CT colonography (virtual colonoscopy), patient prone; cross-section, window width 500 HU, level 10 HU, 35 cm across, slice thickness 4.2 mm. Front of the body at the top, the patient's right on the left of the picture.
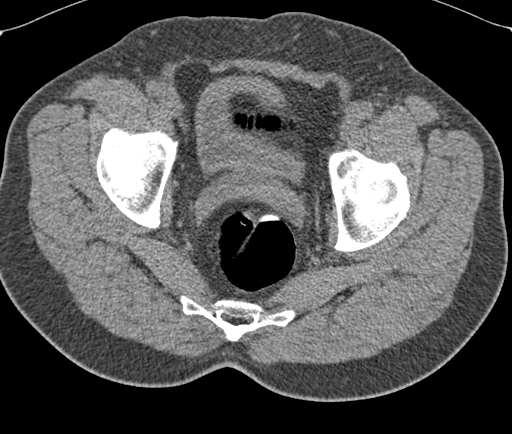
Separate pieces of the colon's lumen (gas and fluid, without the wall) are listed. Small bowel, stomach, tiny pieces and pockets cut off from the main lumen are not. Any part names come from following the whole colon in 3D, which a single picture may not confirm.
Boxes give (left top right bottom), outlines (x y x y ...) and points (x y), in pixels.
Level: about 12 cm below the iliac crests. 2 separate pieces of colon lumen.
1. Rectum, near the midline: outline (234 217 242 217 250 223 250 226 235 245 228 245 225 240 225 232 228 222 230 219); 1.3 cm wide; filled with gas.
2. Rectum, near the midline: outline (266 216 277 217 278 223 289 232 293 244 292 262 288 270 276 280 256 288 244 288 237 280 235 282 234 278 239 281 242 279 241 271 245 258 260 224 263 223 262 219); 3.0 cm wide; 5% of it is fluid, tagged (400 HU), up to 5 mm deep, fluid at (262 216 278 222).